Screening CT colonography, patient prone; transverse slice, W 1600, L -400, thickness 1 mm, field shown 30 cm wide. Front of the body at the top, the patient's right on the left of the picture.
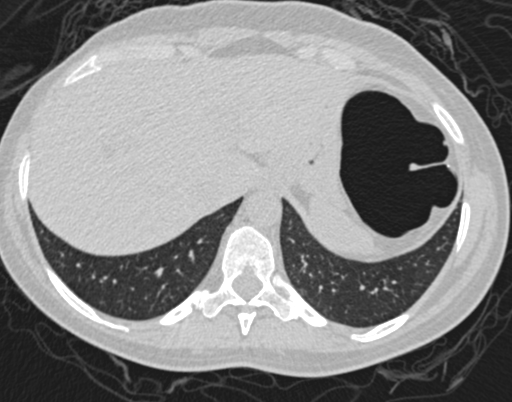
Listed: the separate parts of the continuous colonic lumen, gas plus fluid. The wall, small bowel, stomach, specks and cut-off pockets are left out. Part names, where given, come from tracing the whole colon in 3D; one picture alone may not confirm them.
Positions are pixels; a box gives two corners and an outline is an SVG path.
The slice lies about 19 cm above the iliac crests. The open lumen of the colon shows in one place.
Splenic flexure, on the patient's left, at x1=340 y1=92 x2=456 y2=236: 4.5 cm wide, gas-filled, no fluid.
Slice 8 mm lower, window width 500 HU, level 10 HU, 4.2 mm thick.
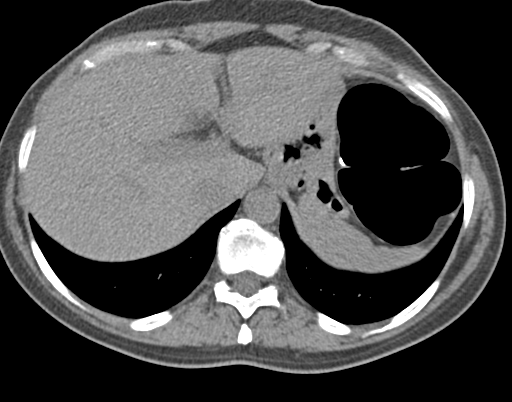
One piece of colon lumen.
Splenic flexure, on the patient's left, at x1=339 y1=85 x2=460 y2=243: 4.6 cm wide, gas-filled, no fluid.
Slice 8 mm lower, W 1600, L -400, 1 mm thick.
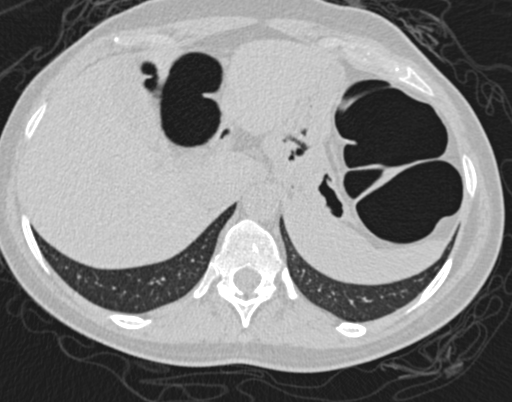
Colon lumen: 5 pieces.
Hepatic flexure, on the patient's right, at x1=142 y1=63 x2=156 y2=89: 0.6 cm wide, gas-filled, no fluid. Hepatic flexure, on the patient's right, at x1=161 y1=53 x2=221 y2=145: 3.1 cm wide, no fluid. Splenic flexure, on the patient's left, at x1=335 y1=80 x2=446 y2=167: 4.2 cm wide, filled with gas. Splenic flexure, on the patient's left, at outline M366 170H381V172L378 177L368 186L355 197H352L347 192L344 184L346 174L351 171Z: 1.3 cm wide, gas only. Splenic flexure, on the patient's left, at x1=356 y1=161 x2=461 y2=242: 3.8 cm wide, gas only.